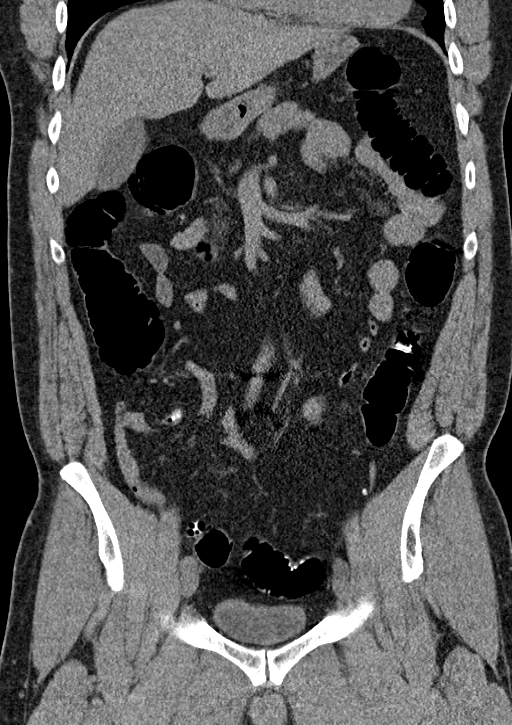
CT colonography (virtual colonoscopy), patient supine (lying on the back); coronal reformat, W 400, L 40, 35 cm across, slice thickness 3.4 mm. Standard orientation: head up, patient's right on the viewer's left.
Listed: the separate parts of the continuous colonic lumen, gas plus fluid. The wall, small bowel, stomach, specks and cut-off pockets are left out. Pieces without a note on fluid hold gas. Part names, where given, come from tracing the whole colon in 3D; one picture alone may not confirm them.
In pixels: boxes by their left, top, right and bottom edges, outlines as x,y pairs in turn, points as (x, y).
The open lumen of the colon shows in 10 places.
Ascending colon, on the patient's right, at (l=67, t=201, r=110, b=245): 2.0 cm wide. Ascending colon, on the patient's right, at outline (74,249,104,252,117,261,133,281,131,288,137,288,135,295,155,306,154,316,142,312,145,324,141,331,145,335,158,321,161,341,148,359,132,371,123,373,118,369,121,361,113,366,101,355,101,350,113,342,98,344,96,340,88,292,80,281,79,271,83,267,75,267): 3.6 cm wide. Ascending colon near the right colic (hepatic) flexure, on the patient's right, at (l=100, t=195, r=122, b=216): 1.1 cm wide. Right colic (hepatic) flexure, on the patient's right, at (l=138, t=147, r=192, b=208): 3.2 cm wide. Sigmoid colon, near the midline, at (l=197, t=531, r=229, b=565): 1.9 cm wide. Sigmoid colon, near the midline, at outline (261,545,287,559,289,572,294,571,294,567,313,563,319,571,319,576,314,580,314,586,298,594,276,594,262,588,261,581,253,574,252,576,245,565,248,556): 2.2 cm wide, gas, with bright residue at its wall. Splenic flexure, on the patient's left, at (l=348, t=49, r=395, b=87): 2.5 cm wide. Descending colon near the splenic flexure, on the patient's left, at outline (359,93,389,97,394,106,391,110,396,110,393,116,399,118,394,124,406,123,405,129,413,131,408,141,411,143,415,138,421,138,425,142,422,149,431,148,427,160,436,155,442,161,443,168,434,174,436,177,446,174,447,181,441,187,428,193,425,187,430,178,418,187,408,185,406,176,409,171,401,172,402,166,395,168,392,164,395,153,385,156,374,145,374,139,381,133,371,135,372,129,364,128,359,118,359,104,368,96): 2.2 cm wide. Descending colon near the sigmoid colon, on the patient's left, at outline (409,333,417,350,403,353,412,355,416,360,407,369,411,374,404,385,405,397,399,410,392,412,394,424,388,439,380,443,373,442,367,432,363,408,371,403,365,392,382,363,390,360,388,351,397,349,395,340,405,336,409,338): 2.6 cm wide, 5% of it is fluid, contrast-tagged, about 240 HU, fluid at (l=395, t=339, r=415, b=353). Descending colon, on the patient's left, at (l=407, t=245, r=453, b=304): 2.9 cm wide.